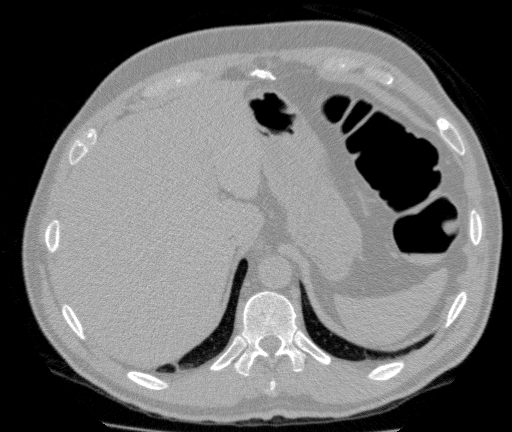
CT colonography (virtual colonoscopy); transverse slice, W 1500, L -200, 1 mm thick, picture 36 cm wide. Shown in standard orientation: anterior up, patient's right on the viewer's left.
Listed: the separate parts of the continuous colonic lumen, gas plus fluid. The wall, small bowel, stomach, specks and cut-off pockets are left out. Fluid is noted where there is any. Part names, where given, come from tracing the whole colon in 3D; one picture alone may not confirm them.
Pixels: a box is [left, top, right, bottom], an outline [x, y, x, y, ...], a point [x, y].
The fluid lies against the back wall of the bowel, so the patient is supine.
Height: about 17 cm above the top of the iliac crests. 4 separate pieces of colon lumen.
1. Transverse colon, on the patient's left: [324, 96, 349, 121]; 1.4 cm wide.
2. Transverse colon, on the patient's left: outline [359, 101, 362, 101, 367, 105, 369, 104, 371, 106, 369, 110, 348, 131, 344, 132, 342, 127, 345, 120]; 1.0 cm wide.
3. Left colic (splenic) flexure running into the transverse colon, on the patient's left: outline [378, 112, 416, 139, 426, 140, 437, 154, 431, 169, 438, 171, 438, 183, 422, 200, 400, 210, 395, 210, 371, 186, 356, 166, 361, 152, 350, 152, 346, 144]; 4.5 cm wide.
4. Descending colon running into the left colic (splenic) flexure, on the patient's left: outline [441, 198, 454, 207, 456, 215, 444, 219, 440, 227, 447, 236, 454, 236, 440, 260, 429, 264, 411, 263, 402, 255, 403, 252, 397, 244, 394, 225, 401, 218, 417, 215]; 3.2 cm wide; 15% of it is fluid, untagged (40 HU), up to 10 mm deep, fluid at [402, 251, 444, 264].
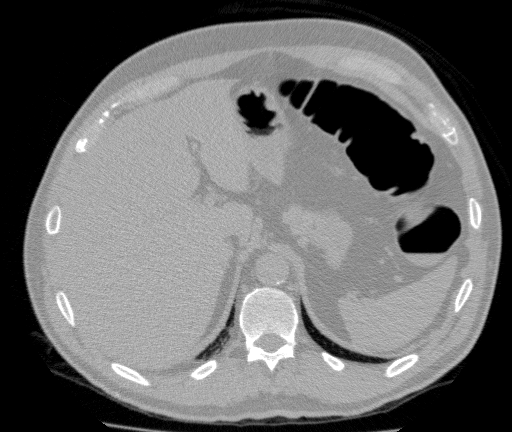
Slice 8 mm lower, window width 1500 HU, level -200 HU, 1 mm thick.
The open lumen of the colon shows in 3 places.
1. Transverse colon, near the midline: outline [287, 81, 294, 81, 296, 85, 301, 82, 311, 83, 311, 86, 298, 107, 295, 107, 291, 102, 292, 95, 290, 92, 287, 94, 283, 94, 280, 90, 282, 84]; 1.0 cm wide.
2. Transverse colon near the left colic (splenic) flexure, on the patient's left: outline [324, 80, 337, 87, 350, 86, 370, 93, 410, 122, 414, 130, 409, 137, 425, 144, 433, 160, 420, 187, 398, 194, 394, 194, 399, 188, 396, 185, 375, 188, 347, 153, 352, 137, 341, 141, 341, 127, 334, 133, 326, 131, 313, 122, 314, 113, 304, 112]; 4.2 cm wide.
3. Descending colon near the left colic (splenic) flexure, on the patient's left: outline [442, 207, 451, 210, 457, 217, 459, 223, 457, 237, 443, 252, 441, 259, 435, 263, 428, 266, 410, 263, 403, 254, 400, 236, 421, 224]; 2.9 cm wide; about 20% fluid, untagged (20 HU), up to 11 mm deep, fluid at [403, 251, 444, 266].
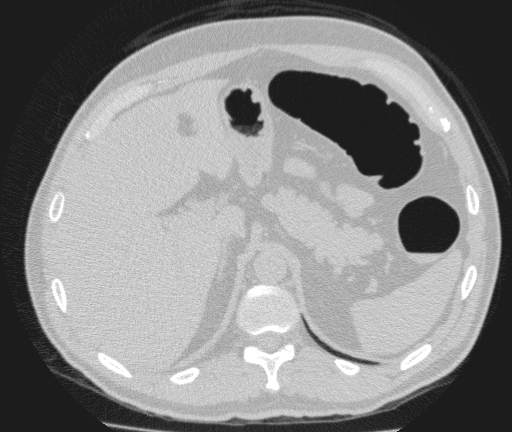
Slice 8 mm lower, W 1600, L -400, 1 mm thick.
Colon lumen: 2 pieces.
1. Transverse colon near the left colic (splenic) flexure, on the patient's left: outline [287, 71, 345, 78, 382, 91, 385, 103, 398, 105, 407, 114, 407, 121, 417, 127, 418, 137, 412, 143, 419, 147, 421, 161, 414, 175, 400, 185, 382, 186, 382, 174, 362, 173, 353, 157, 336, 141, 275, 105, 269, 95, 270, 83]; 4.6 cm wide.
2. Descending colon near the left colic (splenic) flexure, on the patient's left: [399, 197, 458, 262]; 4.0 cm wide; fluid fills about 10%, untagged (40 HU), up to 8 mm deep, fluid at [408, 251, 440, 262].